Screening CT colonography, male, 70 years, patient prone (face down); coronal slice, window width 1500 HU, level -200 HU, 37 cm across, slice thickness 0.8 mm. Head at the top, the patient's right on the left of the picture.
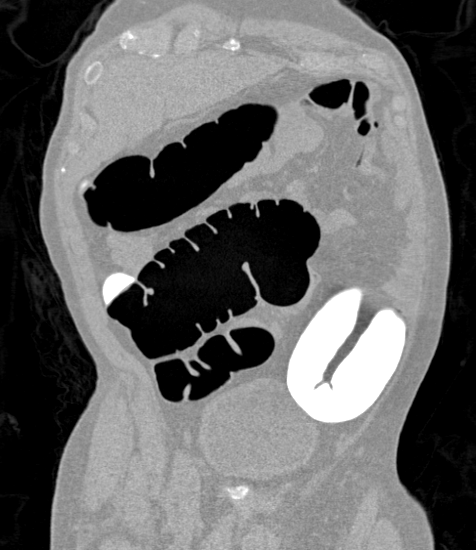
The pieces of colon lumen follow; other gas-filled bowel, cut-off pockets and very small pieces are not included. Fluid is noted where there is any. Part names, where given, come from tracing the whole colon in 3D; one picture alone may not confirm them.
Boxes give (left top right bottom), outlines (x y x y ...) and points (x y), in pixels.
5 separate pieces of colon lumen.
1. Loop of colon, on the patient's right: outline (245 104 272 108 272 130 260 142 255 157 245 161 205 199 165 222 138 229 116 229 108 220 105 225 93 220 84 195 89 188 95 190 94 181 105 168 119 159 141 156 149 160 148 174 153 178 154 160 165 146 178 142 185 149 184 138 193 130 206 123 218 124 222 115); 4.7 cm wide.
2. Loop of colon, on the patient's right: outline (117 272 124 273 127 276 133 278 133 280 120 290 109 302 106 302 102 295 102 288 104 282 111 274); 1.4 cm wide; filled with fluid, contrast-tagged, about 990 HU.
3. Loop of colon, across the midline: outline (263 200 276 206 293 201 318 226 317 246 305 260 303 295 285 305 267 301 244 260 240 268 254 289 252 306 238 314 228 307 228 318 216 318 209 331 196 322 200 335 191 345 155 357 144 354 131 329 111 317 108 307 134 284 147 306 155 291 138 277 149 262 166 266 155 258 158 252 174 254 170 243 181 239 198 252 186 231 205 224 216 235 207 218 225 210 231 219 229 208 237 204 254 207 258 218); 5.6 cm wide.
4. Loop of colon, near the midline: outline (245 328 262 329 272 337 273 347 263 362 230 370 222 384 198 398 189 397 192 387 189 382 182 389 180 399 172 400 162 394 156 365 180 359 188 373 198 377 200 372 191 362 205 370 212 369 199 357 200 348 210 338 220 335 235 353 242 355 230 332); 2.5 cm wide.
5. Loop of colon, on the patient's left: outline (351 289 360 293 355 323 327 364 322 374 326 383 322 387 330 388 378 312 391 310 398 316 404 325 404 343 392 374 367 408 351 418 324 419 303 408 293 397 287 384 288 366 300 337 318 311 335 296); 3.6 cm wide; fluid-filled, almost no gas, tagged bright, near 920 HU.